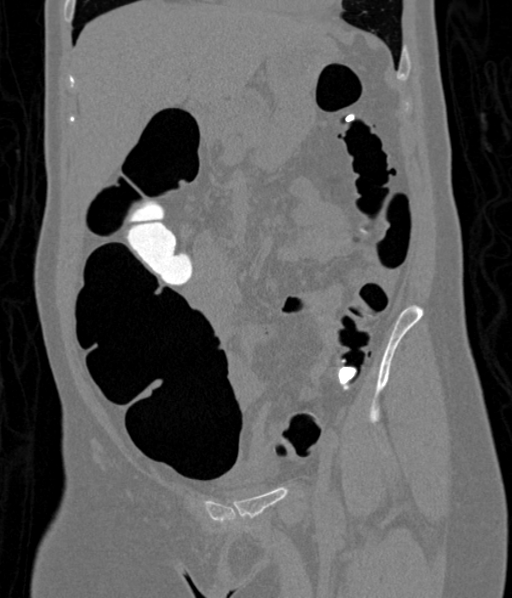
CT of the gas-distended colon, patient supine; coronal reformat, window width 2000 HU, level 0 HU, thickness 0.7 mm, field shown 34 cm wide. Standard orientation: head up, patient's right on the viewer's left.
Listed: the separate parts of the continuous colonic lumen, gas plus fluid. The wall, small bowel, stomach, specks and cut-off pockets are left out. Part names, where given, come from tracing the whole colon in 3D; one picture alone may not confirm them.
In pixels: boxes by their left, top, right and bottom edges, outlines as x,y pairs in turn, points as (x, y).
12 separate pieces of colon lumen.
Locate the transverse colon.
On the patient's right, outline (151,222,160,222,170,231,175,238,175,251,188,256,192,272,186,282,177,285,164,281,159,273,131,247,127,238,131,227), 2.5 cm wide, fluid-filled, almost no gas, tagged bright, near 960 HU; on the patient's right, (l=130, t=202, r=163, b=220), 1.2 cm wide, fluid-filled, almost no gas, tagged bright, near 1010 HU; on the patient's left, outline (356,120,368,126,369,133,379,139,380,150,386,156,385,169,395,171,394,174,389,173,385,183,380,186,387,188,387,192,380,207,372,215,364,212,357,204,362,196,356,185,360,174,354,170,354,156,348,151,344,139,346,132), 2.1 cm wide, filled with gas.
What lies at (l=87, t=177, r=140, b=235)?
Ascending colon, 2.3 cm wide, gas-filled, no fluid.
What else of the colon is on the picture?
Ascending colon running into the cecum, on the patient's right, outline (109,243,122,244,156,278,155,295,167,287,192,310,200,312,218,340,216,348,224,352,226,378,241,423,235,460,217,477,188,477,168,463,146,455,131,438,126,427,127,411,159,388,162,378,153,379,127,403,119,404,107,398,89,371,87,356,98,344,83,348,79,342,77,299,85,285,89,256), 6.3 cm wide, no fluid.
Hepatic flexure running into the ascending colon, on the patient's right, (l=122, t=108, r=198, b=196), 3.9 cm wide, gas-filled, no fluid.
Sigmoid colon, near the midline, outline (298,414,304,414,307,416,319,429,319,434,316,440,306,448,306,455,297,454,296,448,292,442,283,434,284,431,290,427,292,419), 1.8 cm wide, gas only.
Splenic flexure, on the patient's left, (l=317, t=64, r=360, b=111), 2.7 cm wide, filled with gas.
Sigmoid colon, on the patient's left, (l=338, t=367, r=355, b=388), 0.9 cm wide, fluid fills about 80%, contrast-tagged, about 2580 HU, fluid at (l=338, t=367, r=355, b=379).
Sigmoid colon, on the patient's left, outline (345,316,350,318,357,332,365,333,368,338,366,340,366,344,360,345,358,348,359,351,363,352,362,362,359,365,358,373,358,368,355,365,346,364,347,360,343,356,352,349,348,345,343,344,341,341,340,332,345,328,343,324,343,318), 1.2 cm wide, gas only.
Sigmoid colon, on the patient's left, (l=360, t=284, r=386, b=310), 1.3 cm wide, filled with gas.
Descending colon, on the patient's left, (l=378, t=194, r=409, b=266), 1.8 cm wide, no fluid.